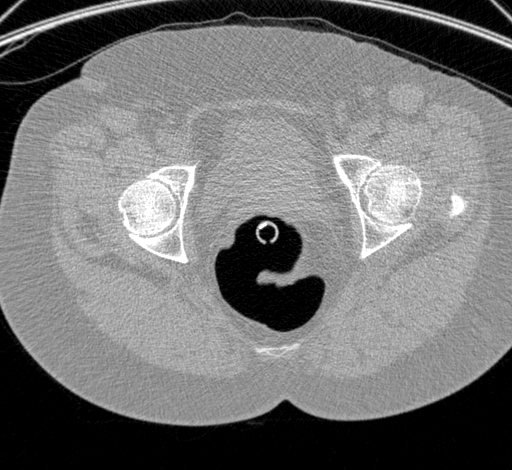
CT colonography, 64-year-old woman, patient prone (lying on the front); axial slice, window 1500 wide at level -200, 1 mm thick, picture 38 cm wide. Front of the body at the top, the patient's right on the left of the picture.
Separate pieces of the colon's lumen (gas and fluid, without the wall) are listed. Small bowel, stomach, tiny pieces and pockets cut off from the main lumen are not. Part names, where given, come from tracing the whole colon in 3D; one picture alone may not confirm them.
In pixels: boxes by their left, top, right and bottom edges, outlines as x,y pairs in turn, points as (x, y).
Height: about 12 cm below the top of the iliac crests. Colon lumen: one piece.
Rectum near the sigmoid colon, near the midline, at outline (260,216,277,218,273,220,290,226,301,243,290,269,264,268,257,273,255,283,273,284,278,290,309,277,319,278,323,283,313,314,288,330,275,329,243,314,224,298,218,282,218,254,235,244,242,224) (less an island that is not lumen, at outline (264,218,272,220,276,223,279,228,279,237,273,244,270,244,268,242,265,245,262,245,256,240,254,234,255,226,258,223,258,220)): 3.1 cm wide, gas-filled; some tagged residue lies along the wall.